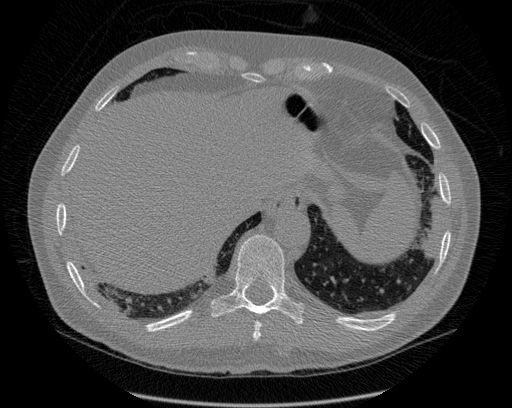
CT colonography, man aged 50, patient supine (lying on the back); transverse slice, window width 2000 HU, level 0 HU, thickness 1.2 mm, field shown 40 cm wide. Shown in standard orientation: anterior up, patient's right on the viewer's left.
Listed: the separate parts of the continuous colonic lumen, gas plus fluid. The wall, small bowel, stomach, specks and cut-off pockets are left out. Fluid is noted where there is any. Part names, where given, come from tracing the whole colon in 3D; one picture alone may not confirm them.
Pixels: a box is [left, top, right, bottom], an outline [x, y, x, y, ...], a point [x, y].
Height: about 23 cm above the top of the iliac crests. The open lumen of the colon shows in 2 places.
| Part | Side | Place | Width |
| --- | --- | --- | --- |
| colonic loop | on the patient's left | [287, 95, 304, 116] | 1.2 cm |
| colonic loop | on the patient's left | [300, 108, 316, 130] | 0.9 cm |